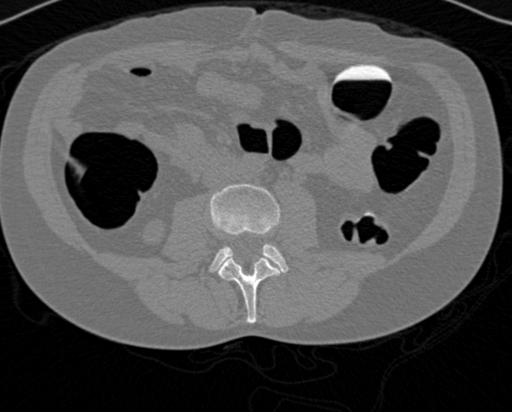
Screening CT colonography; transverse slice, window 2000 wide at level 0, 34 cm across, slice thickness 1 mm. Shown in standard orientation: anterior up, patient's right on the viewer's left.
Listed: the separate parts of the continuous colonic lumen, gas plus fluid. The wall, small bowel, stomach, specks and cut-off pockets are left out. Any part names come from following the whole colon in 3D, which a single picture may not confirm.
Pixels: a box is [left, top, right, bottom], an outline [x, y, x, y, ...], a point [x, y].
Position: prone (lying on the front), as the fluid layers on the anterior side.
Height: about 3 cm above the top of the iliac crests. Colon lumen: 5 pieces.
Ascending colon near the cecum, on the patient's right, at [65, 133, 156, 228]: 3.9 cm wide, no fluid. Transverse colon, on the patient's left, at [332, 65, 390, 119]: 3.3 cm wide, 30% of it is fluid, tagged bright, near 900 HU, up to 13 mm deep, fluid at [335, 65, 390, 83]. Descending colon, on the patient's left, at [342, 221, 353, 239]: 0.6 cm wide, no fluid. Descending colon, on the patient's left, at outline [364, 217, 371, 218, 371, 221, 375, 226, 385, 231, 387, 237, 383, 242, 378, 243, 375, 235, 366, 239, 363, 242, 360, 240, 359, 231, 355, 225]: 1.1 cm wide, no fluid. Transverse colon, on the patient's left, at outline [419, 118, 427, 118, 437, 124, 438, 139, 434, 142, 434, 152, 429, 154, 418, 149, 417, 155, 427, 159, 425, 168, 401, 190, 386, 191, 381, 187, 375, 172, 373, 153, 379, 146, 390, 150, 393, 144, 388, 140, 409, 122]: 2.6 cm wide, gas only.